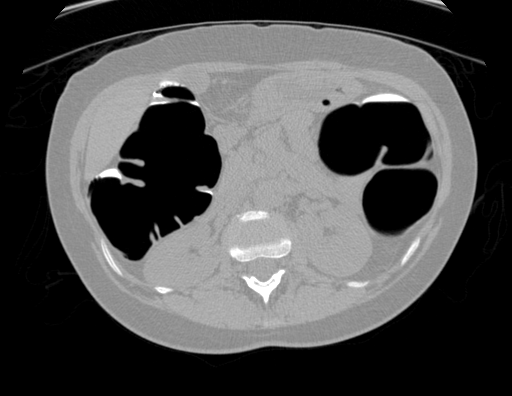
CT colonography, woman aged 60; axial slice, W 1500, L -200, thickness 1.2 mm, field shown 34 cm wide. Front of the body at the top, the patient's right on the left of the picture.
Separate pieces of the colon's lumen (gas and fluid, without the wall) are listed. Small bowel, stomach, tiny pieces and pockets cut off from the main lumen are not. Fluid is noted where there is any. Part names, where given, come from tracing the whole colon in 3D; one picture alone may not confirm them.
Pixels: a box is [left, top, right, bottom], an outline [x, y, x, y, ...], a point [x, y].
Position: prone (face down), as the fluid layers on the anterior side.
Height: about 10 cm above the iliac crests. Colon lumen: 4 pieces.
Transverse colon running into the right colic (hepatic) flexure, on the patient's right, at outline [155, 100, 166, 104, 197, 103, 204, 121, 203, 134, 215, 141, 220, 168, 211, 187, 194, 187, 210, 195, 205, 209, 185, 223, 174, 214, 179, 227, 162, 236, 154, 222, 156, 238, 150, 230, 151, 243, 144, 254, 130, 259, 101, 227, 92, 210, 89, 188, 92, 178, 108, 169, 119, 173, 120, 185, 146, 185, 119, 168, 120, 163, 143, 167, 145, 161, 123, 157, 120, 151, 139, 129, 144, 113]: 4.6 cm wide, a little fluid, tagged (920 HU), up to 8 mm deep, fluid at [150, 100, 165, 106] and [92, 169, 120, 180]. Transverse colon, on the patient's right, at [161, 81, 193, 99]: 1.1 cm wide, 30% of it is fluid, tagged bright, near 410 HU, up to 6 mm deep, fluid at [161, 81, 182, 89]. Transverse colon, on the patient's left, at [319, 94, 429, 174]: 4.2 cm wide, fluid fills about 5%, contrast-tagged, about 740 HU, up to 9 mm deep, fluid at [356, 94, 410, 106]. Descending colon, on the patient's left, at [363, 169, 436, 232]: 4.0 cm wide.